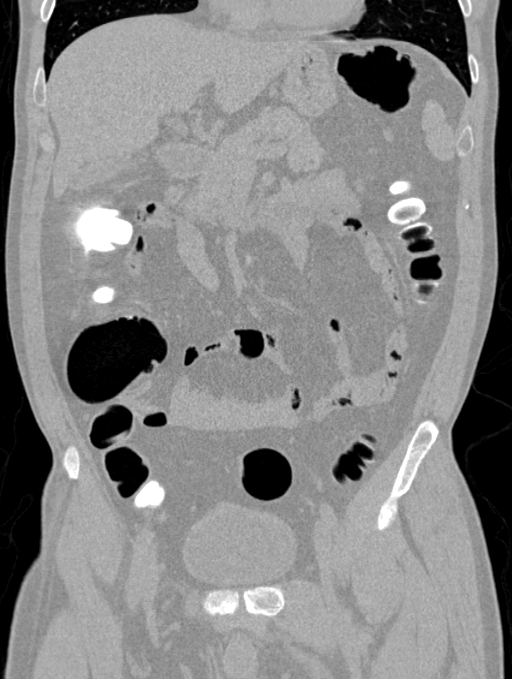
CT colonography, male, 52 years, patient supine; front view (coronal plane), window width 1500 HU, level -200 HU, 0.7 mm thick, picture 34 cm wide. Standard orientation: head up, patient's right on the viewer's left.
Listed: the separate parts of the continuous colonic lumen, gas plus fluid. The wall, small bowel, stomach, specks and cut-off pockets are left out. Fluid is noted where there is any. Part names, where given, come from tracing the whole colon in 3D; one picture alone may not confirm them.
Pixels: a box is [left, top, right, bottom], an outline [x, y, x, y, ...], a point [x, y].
Colon lumen: 11 pieces.
1. Cecum, on the patient's right: [68, 317, 165, 402]; 4.4 cm wide.
2. Ascending colon, on the patient's right: [75, 206, 131, 251]; 2.8 cm wide; fluid-filled, almost no gas, tagged (1140 HU).
3. Sigmoid colon, on the patient's right: outline [113, 406, 122, 406, 130, 412, 130, 426, 129, 428, 106, 438, 104, 441, 110, 443, 109, 445, 98, 447, 94, 445, 91, 440, 90, 435, 93, 424, 96, 418, 105, 415]; 1.6 cm wide.
4. Cecum-ascending junction, on the patient's right: [93, 287, 113, 302]; 1.0 cm wide; filled with fluid, contrast-tagged, about 1300 HU.
5. Sigmoid colon, on the patient's right: outline [123, 447, 130, 449, 136, 454, 140, 458, 140, 464, 147, 469, 145, 479, 127, 497, 123, 497, 119, 489, 119, 486, 123, 482, 113, 480, 106, 465, 106, 455, 115, 449]; 2.1 cm wide.
6. Sigmoid colon, on the patient's right: [134, 481, 163, 509]; 1.6 cm wide; filled with fluid, tagged (1030 HU).
7. Upper rectum or lowest sigmoid colon, near the midline: [243, 449, 290, 499]; 3.0 cm wide.
8. Sigmoid colon near the descending colon, on the patient's left: outline [358, 443, 366, 447, 371, 452, 370, 457, 358, 457, 363, 464, 357, 464, 361, 472, 357, 479, 351, 479, 344, 472, 342, 473, 341, 479, 339, 479, 338, 477, 336, 477, 334, 471, 339, 464, 340, 458, 342, 455, 347, 454, 348, 452, 352, 452, 354, 446]; 1.3 cm wide.
9. Splenic flexure running into the transverse colon, on the patient's left: outline [379, 46, 395, 50, 395, 59, 407, 59, 413, 70, 406, 88, 407, 101, 393, 111, 385, 110, 378, 102, 357, 94, 338, 70, 342, 55, 352, 54, 363, 58]; 3.3 cm wide.
10. Descending colon, on the patient's left: outline [405, 198, 419, 198, 424, 206, 423, 212, 415, 221, 424, 222, 430, 227, 430, 231, 422, 237, 426, 239, 431, 238, 434, 242, 427, 250, 423, 250, 421, 253, 408, 249, 409, 243, 400, 238, 404, 226, 393, 223, 388, 215, 390, 209]; 1.7 cm wide; both gas and fluid.
11. Descending colon, on the patient's left: [411, 256, 440, 278]; 1.4 cm wide.